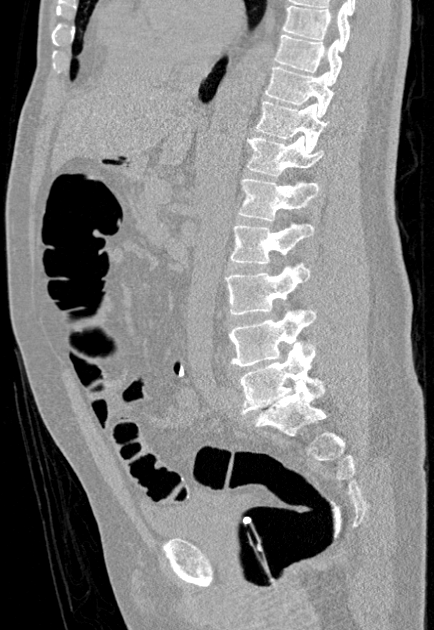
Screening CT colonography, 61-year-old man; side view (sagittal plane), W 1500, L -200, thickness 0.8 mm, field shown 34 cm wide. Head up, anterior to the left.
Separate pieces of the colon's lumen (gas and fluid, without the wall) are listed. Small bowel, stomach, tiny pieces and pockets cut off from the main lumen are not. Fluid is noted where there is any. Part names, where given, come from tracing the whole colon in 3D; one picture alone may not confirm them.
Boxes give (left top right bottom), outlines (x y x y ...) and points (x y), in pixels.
The fluid lies against the back wall of the bowel, so the patient is supine (lying on the back).
The plane lies 1 cm left of the midline. 8 separate pieces of colon lumen.
| Part | Place | Width | Content |
| --- | --- | --- | --- |
| transverse colon | (42 174 121 317) | 4.4 cm | gas |
| cecum | (70 330 112 355) | 1.8 cm | gas |
| sigmoid colon | (114 423 137 443) | 1.4 cm | gas |
| sigmoid colon | (120 443 140 458) | 1.0 cm | gas |
| sigmoid colon | outline (148 454 152 455 155 459 153 463 155 470 163 467 168 472 176 473 180 479 165 497 156 501 147 494 149 489 143 486 139 478 134 476 130 471 130 464) | 2.1 cm | gas |
| upper rectum or lowest sigmoid colon | (194 447 230 489) | 2.5 cm | gas |
| rectum near the sigmoid colon | outline (243 452 274 459 300 475 330 508 333 502 340 510 337 537 332 537 314 555 286 565 276 578 271 573 262 537 252 517 245 513 258 507 297 513 313 508 288 503 260 483 230 487 235 454) | 4.0 cm | 5% of it is fluid, tagged bright, near 510 HU, up to 9 mm deep, fluid at (330 502 341 537) |
| rectum | outline (240 524 242 524 244 528 248 526 255 539 255 543 250 532 247 530 245 533 247 541 245 542 251 547 263 573 267 578 266 580 268 585 255 583 248 580 245 576 245 570 241 559 242 547 239 535 241 526) | 1.4 cm | gas, with bright residue at its wall |